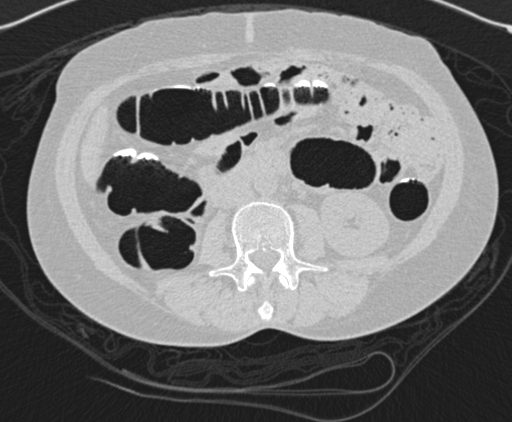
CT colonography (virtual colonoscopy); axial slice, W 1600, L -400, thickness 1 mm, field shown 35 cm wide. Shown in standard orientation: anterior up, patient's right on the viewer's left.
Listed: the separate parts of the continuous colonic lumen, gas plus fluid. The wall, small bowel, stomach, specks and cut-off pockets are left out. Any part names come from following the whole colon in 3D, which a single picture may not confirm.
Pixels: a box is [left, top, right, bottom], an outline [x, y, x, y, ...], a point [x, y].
Patient prone: fluid settles along the anterior wall.
Level: about 5 cm above the top of the iliac crests. 10 separate pieces of colon lumen.
1. Transverse colon running into the right colic (hepatic) flexure, on the patient's right: outline [127, 149, 154, 155, 156, 162, 178, 179, 195, 183, 200, 195, 185, 210, 137, 211, 134, 206, 127, 214, 115, 212, 108, 203, 112, 186, 107, 184, 102, 189, 98, 184, 107, 163, 116, 159, 115, 153]; 3.6 cm wide; 10% of it is fluid, contrast-tagged, about 790 HU, up to 10 mm deep, fluid at [115, 149, 157, 163].
2. Transverse colon, on the patient's right: [118, 98, 135, 132]; 1.2 cm wide; filled with gas.
3. Ascending colon near the right colic (hepatic) flexure, on the patient's right: [119, 229, 138, 266]; 1.1 cm wide; gas-filled, no fluid.
4. Right colic (hepatic) flexure running into the ascending colon, on the patient's right: [138, 217, 194, 268]; 2.4 cm wide; filled with gas.
5. Transverse colon, on the patient's right: [140, 85, 250, 144]; 3.6 cm wide; a little fluid, tagged bright, near 290 HU, up to 4 mm deep, fluid at [180, 85, 197, 90].
6. Transverse colon, near the midline: [250, 92, 261, 117]; 0.5 cm wide; filled with gas.
7. Transverse colon, near the midline: outline [269, 83, 273, 85, 269, 85, 268, 90, 276, 90, 278, 103, 277, 107, 274, 110, 267, 113, 260, 90, 265, 87, 265, 84]; 1.0 cm wide; gas only.
8. Sigmoid colon, on the patient's left: [291, 138, 374, 188]; 3.1 cm wide; no fluid.
9. Transverse colon, on the patient's left: outline [304, 80, 310, 82, 310, 87, 306, 87, 304, 91, 306, 93, 308, 91, 308, 94, 310, 96, 309, 97, 311, 99, 314, 97, 316, 91, 316, 88, 313, 86, 313, 82, 320, 81, 325, 83, 327, 85, 326, 98, 318, 102, 314, 102, 313, 100, 309, 99, 306, 102, 296, 100, 297, 97, 295, 96, 295, 90, 297, 91, 295, 93, 296, 94, 303, 93, 302, 90, 305, 89, 305, 87, 303, 86]; 0.9 cm wide; about 35% fluid, contrast-tagged, about 760 HU, up to 6 mm deep, fluid at [303, 80, 310, 89] and [313, 81, 327, 89].
10. Descending colon, on the patient's left: [390, 180, 427, 219]; 2.4 cm wide; filled with gas.